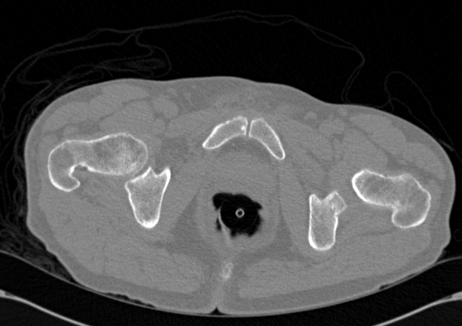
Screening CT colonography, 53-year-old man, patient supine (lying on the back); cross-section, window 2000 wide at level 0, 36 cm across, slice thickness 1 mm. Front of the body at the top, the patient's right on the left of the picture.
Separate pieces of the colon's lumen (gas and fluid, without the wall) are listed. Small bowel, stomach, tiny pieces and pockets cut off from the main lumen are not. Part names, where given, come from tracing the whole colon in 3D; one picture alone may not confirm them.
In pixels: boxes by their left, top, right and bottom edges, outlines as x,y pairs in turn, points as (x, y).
Level: about 16 cm below the iliac crests. Colon lumen: one piece.
1. Rectum, near the midline: outline (218,194,244,196,259,205,260,207,256,210,259,218,258,224,251,234,245,231,236,231,232,234,232,229,222,219,222,206,216,207,214,203,213,198); 2.7 cm wide; gas-filled, no fluid.